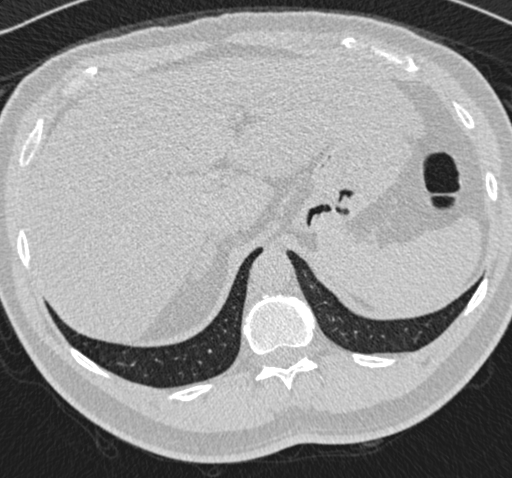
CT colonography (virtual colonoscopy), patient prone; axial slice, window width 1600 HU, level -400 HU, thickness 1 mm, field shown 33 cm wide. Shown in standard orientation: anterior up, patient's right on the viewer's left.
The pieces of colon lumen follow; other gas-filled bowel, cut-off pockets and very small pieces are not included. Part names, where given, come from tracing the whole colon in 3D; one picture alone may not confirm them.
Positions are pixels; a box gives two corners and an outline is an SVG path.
Height: about 17 cm above the top of the iliac crests. Colon lumen: 2 pieces.
| Part | Side | Place | Width | Content |
| --- | --- | --- | --- | --- |
| left colic (splenic) flexure | on the patient's left | x1=425 y1=153 x2=458 y2=192 | 2.0 cm | gas only |
| left colic (splenic) flexure | on the patient's left | x1=433 y1=197 x2=452 y2=206 | 0.6 cm | gas-filled, no fluid |
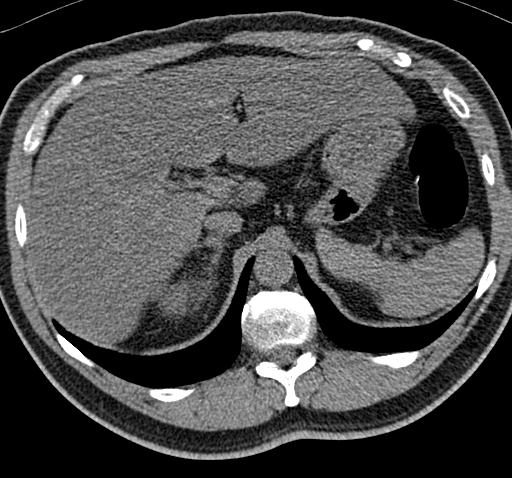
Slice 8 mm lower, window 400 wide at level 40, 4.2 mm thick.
One piece of colon lumen.
| Part | Side | Place | Width | Content |
| --- | --- | --- | --- | --- |
| left colic (splenic) flexure | on the patient's left | x1=411 y1=128 x2=465 y2=222 | 2.8 cm | filled with gas |
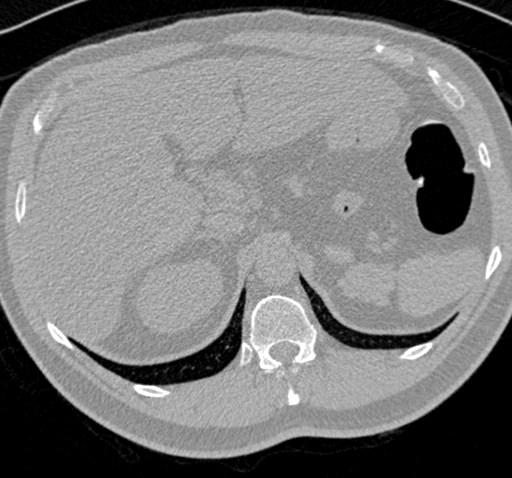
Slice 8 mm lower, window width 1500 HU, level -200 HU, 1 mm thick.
Colon lumen: one piece.
| Part | Side | Place | Width | Content |
| --- | --- | --- | --- | --- |
| left colic (splenic) flexure | on the patient's left | x1=406 y1=125 x2=473 y2=233 | 3.2 cm | gas, with bright residue at its wall |